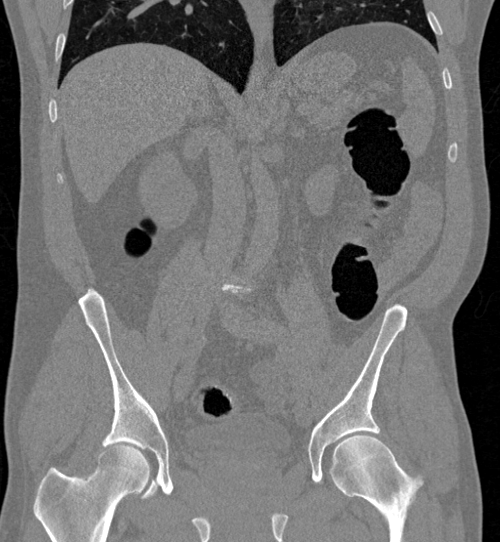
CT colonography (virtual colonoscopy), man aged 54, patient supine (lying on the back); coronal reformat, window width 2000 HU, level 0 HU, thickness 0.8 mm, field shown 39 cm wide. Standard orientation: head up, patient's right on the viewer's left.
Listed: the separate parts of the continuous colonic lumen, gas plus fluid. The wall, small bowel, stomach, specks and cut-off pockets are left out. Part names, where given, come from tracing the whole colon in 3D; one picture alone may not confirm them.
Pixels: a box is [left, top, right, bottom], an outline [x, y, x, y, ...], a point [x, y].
5 separate pieces of colon lumen.
1. Cecum-ascending junction, on the patient's right: [125, 228, 150, 255]; 1.8 cm wide; no fluid.
2. Cecum-ascending junction, on the patient's right: [141, 220, 154, 232]; 0.6 cm wide; filled with gas.
3. Rectosigmoid region: [204, 388, 230, 415]; 1.6 cm wide; gas-filled, no fluid.
4. Descending colon near the sigmoid colon, on the patient's left: [332, 244, 376, 319]; 3.1 cm wide; filled with gas.
5. Descending colon near the splenic flexure, on the patient's left: [345, 109, 409, 195]; 3.8 cm wide; gas-filled, no fluid.